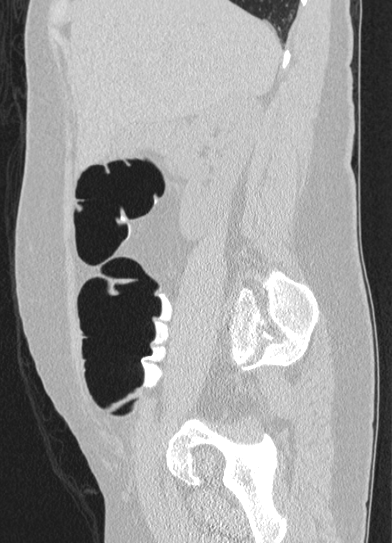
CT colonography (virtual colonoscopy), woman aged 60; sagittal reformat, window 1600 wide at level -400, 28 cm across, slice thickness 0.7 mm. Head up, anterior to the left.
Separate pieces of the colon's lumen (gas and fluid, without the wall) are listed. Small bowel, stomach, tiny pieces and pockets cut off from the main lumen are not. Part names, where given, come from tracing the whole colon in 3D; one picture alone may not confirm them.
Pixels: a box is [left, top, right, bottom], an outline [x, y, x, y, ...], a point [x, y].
Position: supine, as the fluid layers on the posterior side.
The plane lies 6 cm right of the midline. 3 separate pieces of colon lumen.
1. Transverse colon running into the hepatic flexure: outline [135, 159, 158, 170, 163, 181, 162, 194, 154, 193, 149, 210, 135, 218, 129, 218, 121, 205, 114, 220, 119, 227, 126, 225, 126, 236, 103, 261, 86, 262, 78, 253, 74, 221, 75, 211, 83, 210, 79, 201, 85, 200, 76, 197, 78, 181, 90, 166, 101, 165, 109, 174, 109, 163, 122, 161, 130, 166, 128, 161]; 3.1 cm wide; gas, with bright residue at its wall.
2. Cecum near the ascending colon: [78, 257, 171, 407]; 5.1 cm wide; about 15% fluid, contrast-tagged, about 590 HU, fluid at outline [159, 294, 165, 295, 171, 307, 170, 318, 166, 322, 167, 337, 163, 342, 165, 345, 165, 353, 162, 359, 146, 360, 149, 363, 155, 363, 161, 371, 161, 375, 154, 385, 143, 386, 141, 385, 144, 373, 140, 360, 141, 357, 150, 356, 152, 352, 149, 346, 155, 336, 152, 320, 157, 319, 161, 311].
3. Cecum: [113, 400, 133, 413]; 0.5 cm wide; gas only.